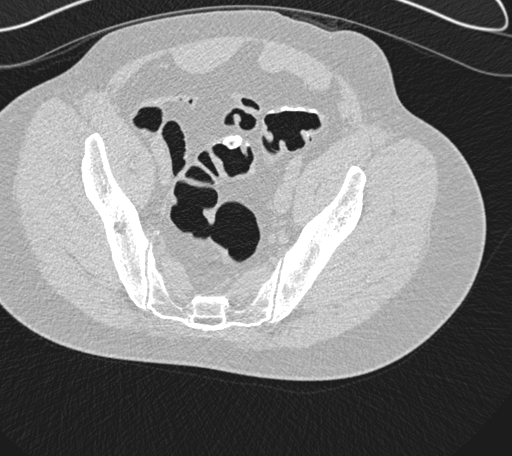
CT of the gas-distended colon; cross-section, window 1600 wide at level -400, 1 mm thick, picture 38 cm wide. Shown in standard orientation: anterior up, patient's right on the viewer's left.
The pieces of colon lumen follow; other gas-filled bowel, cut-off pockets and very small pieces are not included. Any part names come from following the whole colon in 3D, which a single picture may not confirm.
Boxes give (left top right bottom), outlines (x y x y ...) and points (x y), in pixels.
The fluid lies against the anterior wall of the bowel, so the patient is prone.
Height: about 9 cm below the iliac crests. 5 separate pieces of colon lumen.
1. Sigmoid colon near the rectum, on the patient's right: outline (177 182 215 191 216 202 209 207 203 206 201 211 211 226 218 209 226 203 238 203 250 211 258 230 258 240 252 253 237 260 210 234 195 236 192 231 179 228 171 218 172 207 178 202 174 193); 3.2 cm wide; gas-filled, no fluid.
2. Sigmoid colon, on the patient's right: (186 167 211 181); 0.8 cm wide; filled with gas.
3. Sigmoid colon, on the patient's right: (198 152 217 175); 0.7 cm wide; filled with gas.
4. Sigmoid colon, near the midline: outline (234 135 242 137 248 143 252 159 246 171 229 175 222 159 214 152 213 147 224 137); 2.3 cm wide; fluid fills about 30%, tagged (530 HU), up to 11 mm deep, fluid at (217 135 248 149).
5. Sigmoid colon, on the patient's left: outline (283 107 313 109 316 111 319 125 315 128 300 129 299 134 304 143 302 146 290 150 286 145 286 141 280 138 277 143 278 149 271 147 270 149 273 151 270 151 265 146 263 138 270 144 274 139 274 135 268 129 265 118 269 111); 2.4 cm wide; about 10% fluid, tagged bright, near 630 HU, up to 5 mm deep, fluid at (272 107 294 113) and (303 109 316 114).